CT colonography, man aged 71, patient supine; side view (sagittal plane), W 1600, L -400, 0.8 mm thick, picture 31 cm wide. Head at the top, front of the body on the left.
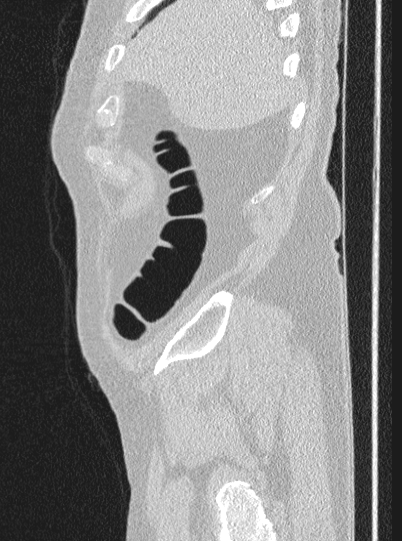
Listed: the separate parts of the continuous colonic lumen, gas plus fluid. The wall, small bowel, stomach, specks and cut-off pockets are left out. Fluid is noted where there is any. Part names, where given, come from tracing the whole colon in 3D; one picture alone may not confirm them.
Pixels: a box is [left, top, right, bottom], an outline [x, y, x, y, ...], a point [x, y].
The plane lies 13 cm right of the midline. 4 separate pieces of colon lumen.
1. Cecum: outline [117, 304, 120, 304, 129, 310, 134, 317, 143, 324, 144, 330, 140, 333, 138, 337, 131, 339, 126, 336, 123, 336, 119, 332, 114, 322, 115, 307]; 1.7 cm wide.
2. Ascending colon near the cecum: outline [190, 218, 202, 220, 205, 226, 205, 243, 199, 263, 187, 286, 165, 313, 155, 320, 146, 320, 125, 299, 124, 292, 136, 278, 143, 277, 141, 269, 146, 261, 155, 259, 153, 254, 157, 247, 174, 247, 161, 237, 165, 225, 172, 220]; 3.3 cm wide.
3. Ascending colon near the hepatic flexure: outline [167, 131, 172, 132, 174, 139, 185, 150, 189, 162, 188, 165, 171, 172, 163, 167, 157, 158, 159, 155, 168, 152, 170, 149, 164, 148, 155, 151, 154, 147, 155, 145, 167, 140, 166, 138, 157, 139, 161, 132]; 1.6 cm wide.
4. Ascending colon: [167, 171, 201, 215]; 1.9 cm wide.